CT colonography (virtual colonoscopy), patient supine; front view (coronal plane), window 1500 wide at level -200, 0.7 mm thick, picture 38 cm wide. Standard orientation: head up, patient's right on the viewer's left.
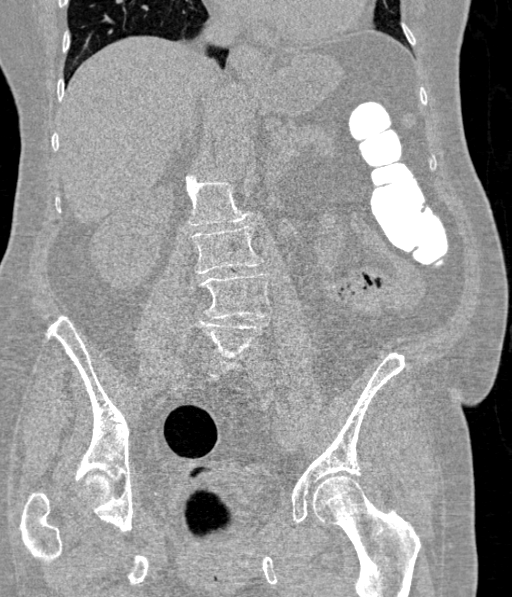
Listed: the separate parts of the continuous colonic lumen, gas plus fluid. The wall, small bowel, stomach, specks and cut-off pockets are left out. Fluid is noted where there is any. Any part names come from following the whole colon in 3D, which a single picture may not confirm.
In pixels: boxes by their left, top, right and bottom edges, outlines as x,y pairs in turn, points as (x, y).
Colon lumen: 3 pieces.
| Part | Side | Place | Width | Content |
| --- | --- | --- | --- | --- |
| colonic loop | on the patient's right | (l=164, t=405, r=216, b=457) | 3.6 cm | gas |
| rectum | - | (l=186, t=491, r=227, b=532) | 2.4 cm | gas |
| colonic loop | on the patient's left | outline (364,102,379,103,387,112,388,128,400,144,396,162,412,173,424,198,416,209,428,207,443,227,447,248,439,264,419,262,412,251,398,247,375,215,372,196,376,186,371,173,377,168,365,160,359,148,361,140,352,135,349,127,351,113) | 3.4 cm | fluid-filled, almost no gas, tagged (940 HU) |